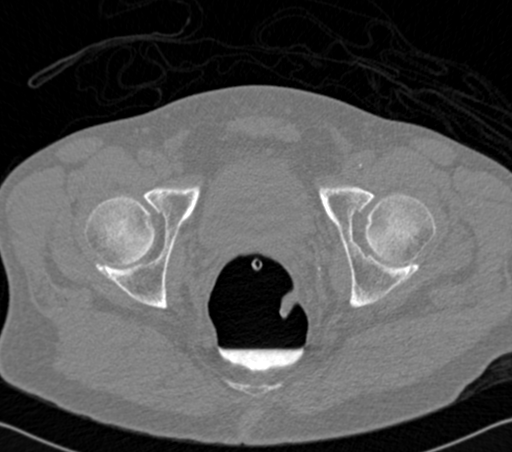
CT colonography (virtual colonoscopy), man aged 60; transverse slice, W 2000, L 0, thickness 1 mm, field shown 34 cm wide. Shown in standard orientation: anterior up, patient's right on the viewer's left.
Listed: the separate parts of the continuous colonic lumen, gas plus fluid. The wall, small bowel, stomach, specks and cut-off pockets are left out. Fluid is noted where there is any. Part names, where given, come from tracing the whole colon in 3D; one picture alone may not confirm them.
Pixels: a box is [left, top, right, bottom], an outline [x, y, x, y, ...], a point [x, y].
The fluid lies against the posterior wall of the bowel, so the patient is supine.
The slice lies about 14 cm below the iliac crests. Colon lumen: one piece.
1. Rectum, across the midline: [209, 256, 306, 371]; 4.6 cm wide; 20% of it is fluid, tagged bright, near 940 HU, up to 17 mm deep, fluid at [219, 346, 302, 371].
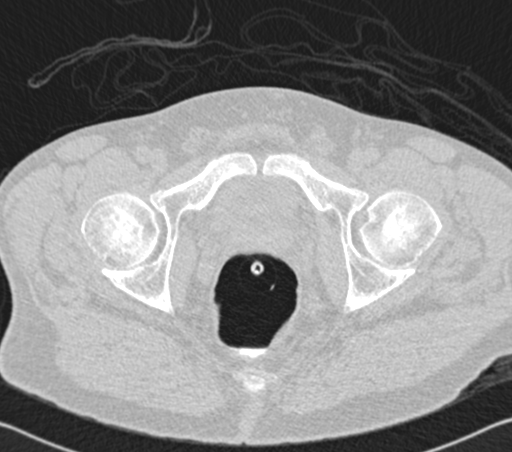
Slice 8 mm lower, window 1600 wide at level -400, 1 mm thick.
One piece of colon lumen.
1. Rectum, near the midline: [215, 255, 296, 356]; 5.0 cm wide; about 5% fluid, contrast-tagged, about 500 HU, up to 8 mm deep, fluid at [228, 345, 267, 356].
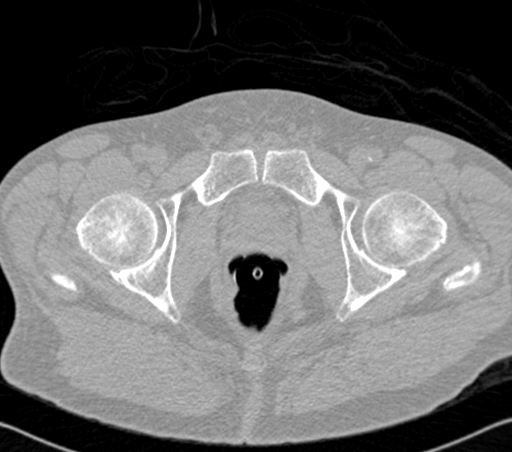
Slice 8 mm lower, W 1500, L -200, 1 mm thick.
One piece of colon lumen.
1. Rectum, near the midline: outline [253, 255, 265, 256, 286, 266, 284, 272, 278, 272, 278, 290, 273, 307, 267, 321, 259, 329, 256, 324, 246, 325, 240, 319, 235, 306, 235, 299, 240, 290, 236, 277, 237, 269, 234, 268, 231, 272, 229, 268, 234, 260, 240, 257, 243, 260]; 2.7 cm wide.